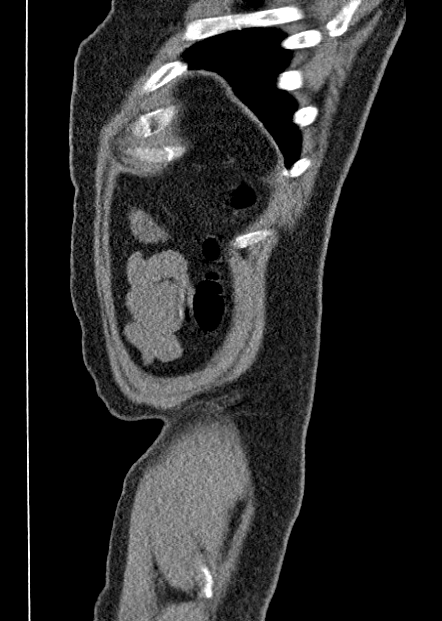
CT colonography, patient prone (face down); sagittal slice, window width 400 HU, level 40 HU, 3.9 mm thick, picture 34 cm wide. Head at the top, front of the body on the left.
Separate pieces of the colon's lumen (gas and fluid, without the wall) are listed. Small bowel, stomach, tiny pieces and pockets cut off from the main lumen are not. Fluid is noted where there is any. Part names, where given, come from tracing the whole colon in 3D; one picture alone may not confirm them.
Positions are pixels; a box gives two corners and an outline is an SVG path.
The plane lies 16 cm left of the midline. Colon lumen: 2 pieces.
Descending colon at x1=195 y1=295 x2=221 y2=327: 1.9 cm wide. Descending colon at x1=201 y1=283 x2=218 y2=291: 0.7 cm wide.